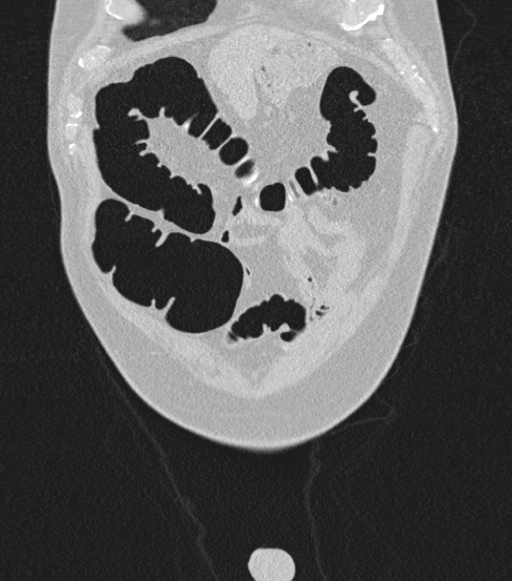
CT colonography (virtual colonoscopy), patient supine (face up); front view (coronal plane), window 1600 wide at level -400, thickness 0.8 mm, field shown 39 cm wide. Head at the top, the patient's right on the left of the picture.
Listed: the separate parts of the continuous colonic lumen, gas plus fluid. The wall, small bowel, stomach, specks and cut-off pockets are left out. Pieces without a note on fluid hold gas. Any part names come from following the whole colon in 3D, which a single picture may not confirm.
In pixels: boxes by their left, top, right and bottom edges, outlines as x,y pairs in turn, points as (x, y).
The open lumen of the colon shows in 9 places.
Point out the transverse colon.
On the patient's right, outline (169,57,184,60,202,80,216,109,212,119,196,137,189,129,197,112,180,124,165,115,164,105,155,117,143,115,135,106,126,115,146,124,148,137,133,143,145,144,138,152,140,157,152,153,158,161,156,166,169,171,169,179,181,178,197,194,202,193,199,184,209,189,213,220,201,233,165,219,162,207,149,209,122,197,107,184,98,163,94,130,100,128,96,116,100,89,129,82,140,67), 3.8 cm wide; on the patient's right, outline (218,119,230,128,230,132,229,135,222,142,216,147,211,148,210,144,203,138), 1.5 cm wide; near the midline, (l=220, t=138, r=247, b=164), 1.6 cm wide; near the midline, (l=237, t=162, r=251, b=176), 0.6 cm wide; near the midline, (l=260, t=183, r=284, b=210), 1.9 cm wide; on the patient's left, outline (338,67,355,71,374,92,374,99,366,104,357,99,357,89,347,96,356,105,352,110,361,110,364,113,361,119,374,129,370,138,376,142,375,150,366,153,373,157,374,168,357,187,350,184,346,191,331,185,307,193,296,178,297,170,308,169,318,182,312,159,328,162,328,151,339,151,327,141,332,124,320,107,327,79), 2.9 cm wide, almost all gas.
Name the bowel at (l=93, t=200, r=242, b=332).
Cecum near the ascending colon, 5.4 cm wide.
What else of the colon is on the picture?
Sigmoid colon, near the midline, outline (273,295,280,296,284,302,292,299,294,303,301,306,304,310,304,325,297,330,283,322,272,330,270,326,263,323,261,325,262,331,257,336,243,337,236,334,235,339,232,338,230,334,235,334,232,326,240,316,250,308,258,307,263,302,267,303), 1.9 cm wide.
Sigmoid colon, near the midline, (l=281, t=332, r=295, b=340), 0.6 cm wide.